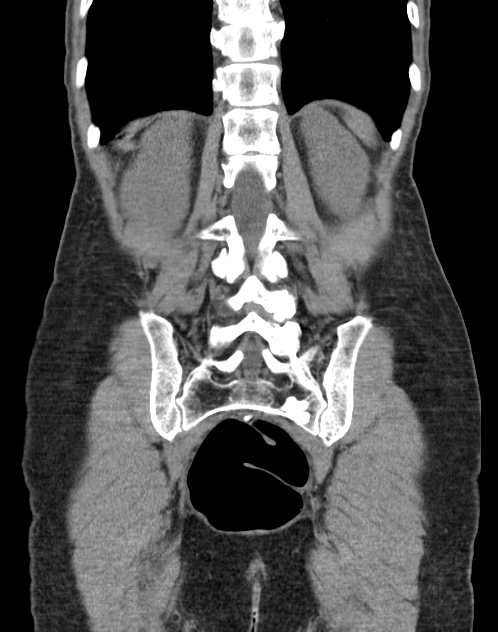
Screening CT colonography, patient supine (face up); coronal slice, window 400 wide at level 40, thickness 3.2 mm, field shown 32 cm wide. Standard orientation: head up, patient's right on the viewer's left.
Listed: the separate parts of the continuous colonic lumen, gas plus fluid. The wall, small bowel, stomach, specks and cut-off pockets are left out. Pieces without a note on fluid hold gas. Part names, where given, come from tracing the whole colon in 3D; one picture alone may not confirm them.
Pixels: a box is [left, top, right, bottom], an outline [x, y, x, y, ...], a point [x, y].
One piece of colon lumen.
1. Rectum near the sigmoid colon, across the midline: [188, 421, 306, 529]; 4.1 cm wide.